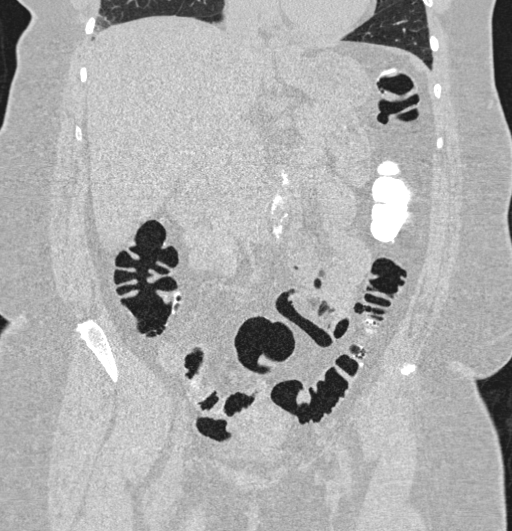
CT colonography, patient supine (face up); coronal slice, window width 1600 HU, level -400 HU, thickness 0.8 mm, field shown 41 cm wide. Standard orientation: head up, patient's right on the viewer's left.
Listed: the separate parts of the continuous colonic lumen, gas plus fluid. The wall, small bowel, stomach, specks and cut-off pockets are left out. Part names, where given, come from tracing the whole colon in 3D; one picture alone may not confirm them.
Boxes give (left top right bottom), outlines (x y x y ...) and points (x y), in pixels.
11 separate pieces of colon lumen.
1. Loop of colon, on the patient's right: outline (148 221 164 229 159 248 172 247 177 263 156 260 156 266 168 271 149 267 145 280 150 284 170 277 175 287 154 292 166 305 173 296 179 298 164 328 152 336 141 333 141 320 121 300 136 296 140 289 117 290 140 281 132 277 116 283 114 276 116 270 137 272 132 265 117 265 116 258 125 252 132 261 141 259 130 248 137 245 137 233); 2.4 cm wide; gas-filled; some tagged residue lies along the wall.
2. Loop of colon, near the midline: (235 317 294 372); 2.9 cm wide; filled with gas.
3. Loop of colon, on the patient's left: outline (331 368 346 382 347 387 344 389 343 395 337 397 337 401 330 411 323 412 318 421 310 418 301 423 297 415 284 409 271 397 276 385 295 380 301 384 301 388 295 395 295 403 298 407 302 404 308 406 312 399 309 389 311 388 316 394 318 383 325 381 325 375); 1.8 cm wide; filled with gas.
4. Loop of colon, on the patient's left: outline (343 355 347 356 349 359 353 360 357 364 356 370 352 375 336 363 336 360); 1.1 cm wide; no fluid.
5. Loop of colon, on the patient's left: (354 303 383 313); 0.6 cm wide; almost all gas.
6. Loop of colon, on the patient's left: (365 294 389 305); 0.5 cm wide; no fluid.
7. Loop of colon, on the patient's left: (370 259 405 293); 1.6 cm wide; no fluid.
8. Loop of colon, on the patient's left: (372 160 411 243); 2.7 cm wide; fluid-filled, almost no gas, tagged bright, near 960 HU.
9. Loop of colon, on the patient's left: (377 75 412 93); 1.4 cm wide; no fluid.
10. Loop of colon, on the patient's left: outline (415 94 418 98 415 103 409 104 395 112 390 112 386 117 386 122 384 123 378 119 378 115 381 112 379 107 381 100 389 102 402 101 406 100); 1.0 cm wide; filled with gas.
11. Loop of colon, on the patient's left: (399 109 417 120); 0.8 cm wide; gas-filled, no fluid.